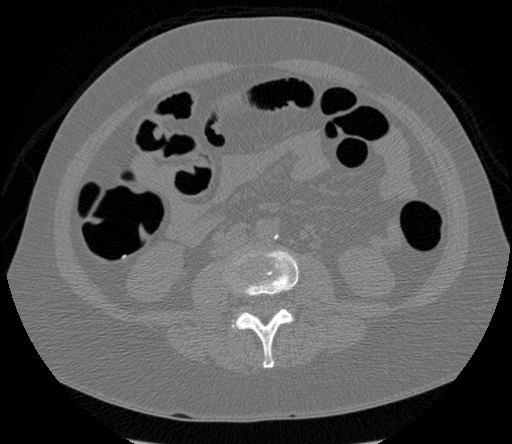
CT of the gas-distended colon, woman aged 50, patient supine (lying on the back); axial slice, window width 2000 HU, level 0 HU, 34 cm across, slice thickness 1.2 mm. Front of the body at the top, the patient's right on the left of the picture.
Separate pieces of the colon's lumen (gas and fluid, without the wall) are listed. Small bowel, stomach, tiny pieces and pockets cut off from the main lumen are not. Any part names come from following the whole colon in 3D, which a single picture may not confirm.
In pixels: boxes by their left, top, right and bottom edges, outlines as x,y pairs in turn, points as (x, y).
The slice lies about 5 cm above the iliac crests. Colon lumen: 3 pieces.
Ascending colon, on the patient's right, at outline (89,183,95,184,98,188,98,192,85,215,81,215,79,211,79,198,82,189): 1.0 cm wide, gas only. Ascending colon, on the patient's right, at outline (119,186,137,195,147,192,155,195,163,213,157,227,150,233,141,222,138,224,141,245,137,249,111,259,91,250,83,234,83,226,86,223,97,225,104,220,94,213,107,191): 2.7 cm wide, gas-filled, no fluid. Descending colon, on the patient's left, at (l=400, t=201, r=440, b=249): 2.5 cm wide, no fluid.